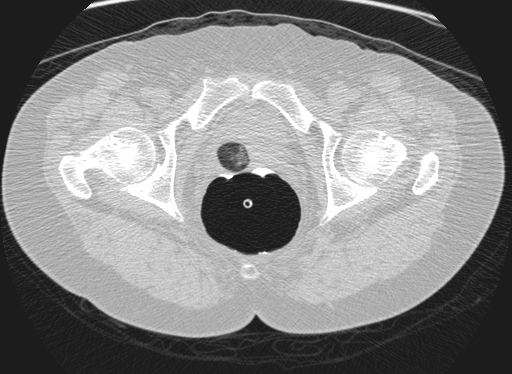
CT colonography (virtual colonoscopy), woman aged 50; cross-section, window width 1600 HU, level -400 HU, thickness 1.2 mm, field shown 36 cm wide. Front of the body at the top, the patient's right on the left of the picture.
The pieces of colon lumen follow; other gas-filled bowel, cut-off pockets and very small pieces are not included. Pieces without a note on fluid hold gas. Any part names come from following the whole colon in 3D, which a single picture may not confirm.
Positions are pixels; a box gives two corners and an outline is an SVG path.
Patient prone (lying on the front): fluid settles along the anterior wall.
The slice lies about 13 cm below the iliac crests. One piece of colon lumen.
Rectum, across the midline, at x1=201 y1=166 x2=299 y2=253: 5.7 cm wide, 5% of it is fluid, contrast-tagged, about 590 HU, up to 9 mm deep, fluid at x1=250 y1=166 x2=275 y2=178 and x1=219 y1=174 x2=232 y2=180.
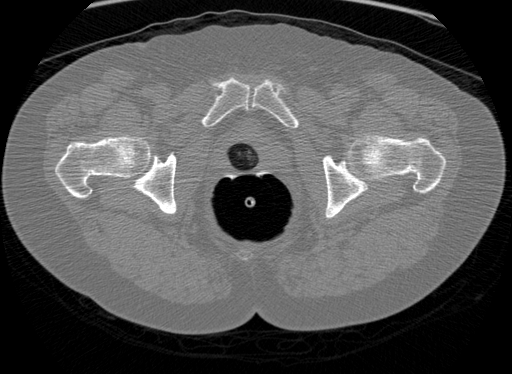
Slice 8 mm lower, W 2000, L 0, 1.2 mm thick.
One piece of colon lumen.
Rectum, near the midline, at x1=212 y1=171 x2=291 y2=240: 4.6 cm wide, a little fluid, tagged (410 HU), up to 5 mm deep, fluid at x1=253 y1=171 x2=269 y2=177 and x1=224 y1=174 x2=238 y2=180.
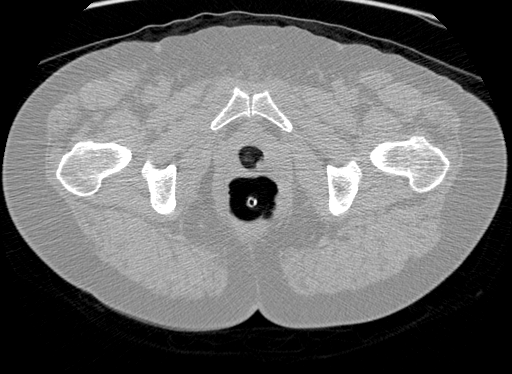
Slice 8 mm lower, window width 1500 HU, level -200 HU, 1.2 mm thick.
One piece of colon lumen.
Rectum, near the midline, at x1=229 y1=177 x2=276 y2=219: 2.7 cm wide.